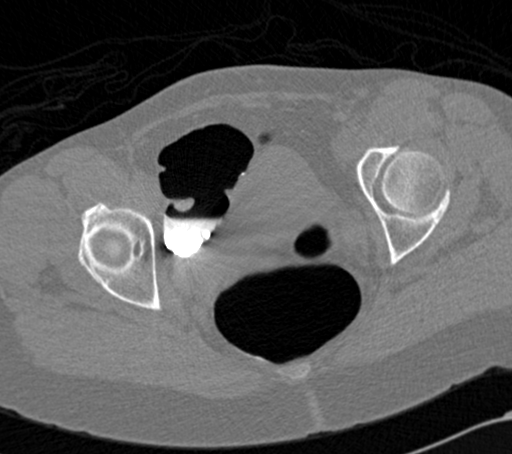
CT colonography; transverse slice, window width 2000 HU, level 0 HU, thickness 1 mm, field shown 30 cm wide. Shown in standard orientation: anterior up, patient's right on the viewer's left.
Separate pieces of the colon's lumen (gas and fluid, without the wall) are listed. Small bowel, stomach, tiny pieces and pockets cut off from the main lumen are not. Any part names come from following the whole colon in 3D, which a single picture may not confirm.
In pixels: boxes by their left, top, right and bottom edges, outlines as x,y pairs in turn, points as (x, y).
Patient supine (lying on the back): fluid settles along the back wall.
Level: about 12 cm below the top of the iliac crests. Colon lumen: 3 pieces.
1. Colon, on the patient's right: outline (220,124,242,133,250,142,252,153,233,185,222,191,228,206,212,235,192,256,179,257,166,249,164,219,169,206,179,218,197,217,190,212,195,198,172,194,170,197,163,192,159,176,166,166,159,163,159,156,191,132); 3.9 cm wide; about 25% fluid, tagged bright, near 2130 HU, up to 29 mm deep, fluid at (l=164, t=208, r=221, b=257).
2. Colon, near the midline: (l=215, t=266, r=360, b=362); 5.1 cm wide; no fluid.
3. Colon, near the midline: (l=295, t=227, r=327, b=255); 1.4 cm wide; no fluid.